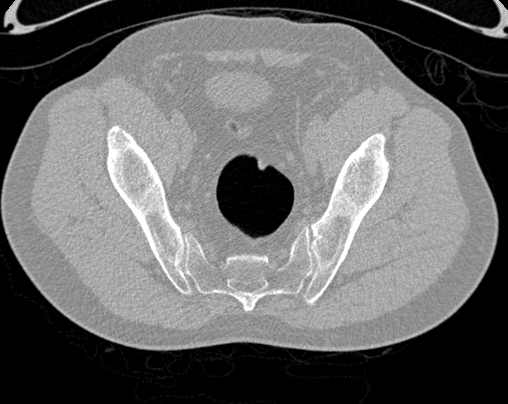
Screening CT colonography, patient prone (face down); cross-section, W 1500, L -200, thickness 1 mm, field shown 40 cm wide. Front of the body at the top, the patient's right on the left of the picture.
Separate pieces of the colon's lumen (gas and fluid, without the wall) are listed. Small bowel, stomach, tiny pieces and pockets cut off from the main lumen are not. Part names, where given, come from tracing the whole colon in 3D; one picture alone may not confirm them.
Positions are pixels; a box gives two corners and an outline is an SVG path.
Height: about 9 cm below the iliac crests. The open lumen of the colon shows in one place.
Rectum near the sigmoid colon, near the midline, at x1=217 y1=156 x2=293 y2=236: 4.8 cm wide, gas-filled, no fluid.